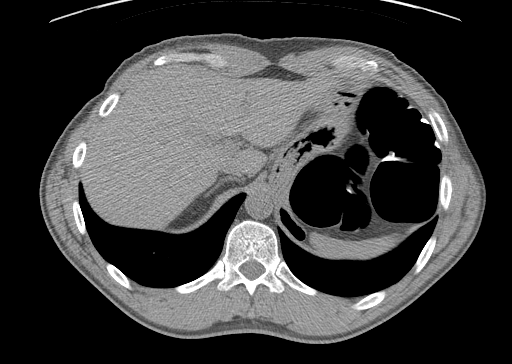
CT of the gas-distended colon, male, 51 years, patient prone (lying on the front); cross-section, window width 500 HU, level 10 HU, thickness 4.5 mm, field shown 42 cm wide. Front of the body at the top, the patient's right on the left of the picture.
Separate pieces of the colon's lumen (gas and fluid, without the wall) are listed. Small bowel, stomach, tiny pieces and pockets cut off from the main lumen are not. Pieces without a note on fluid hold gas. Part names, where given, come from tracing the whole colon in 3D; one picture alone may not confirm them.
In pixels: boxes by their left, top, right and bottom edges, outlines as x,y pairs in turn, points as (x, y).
The slice lies about 17 cm above the iliac crests. Colon lumen: 5 pieces.
1. Descending colon, on the patient's left: (l=291, t=157, r=345, b=226); 4.2 cm wide.
2. Descending colon, on the patient's left: outline (352,195,360,200,366,207,367,219,364,223,360,220,357,226,354,228,341,228,341,226,344,223,343,220,346,213,348,200,349,197); 1.6 cm wide.
3. Left colic (splenic) flexure, on the patient's left: (l=349, t=151, r=365, b=169); 1.2 cm wide.
4. Transverse colon, on the patient's left: outline (378,89,392,92,393,100,405,101,406,105,399,112,401,115,409,110,417,111,420,115,418,121,428,125,432,132,433,142,429,147,439,151,438,161,409,158,406,154,396,154,392,148,385,154,378,154,371,143,371,132,367,126,362,128,360,122,364,98); 3.1 cm wide; gas, with bright residue at its wall.
5. Left colic (splenic) flexure, on the patient's left: (l=371, t=158, r=438, b=221); 4.5 cm wide; gas, with bright residue at its wall.